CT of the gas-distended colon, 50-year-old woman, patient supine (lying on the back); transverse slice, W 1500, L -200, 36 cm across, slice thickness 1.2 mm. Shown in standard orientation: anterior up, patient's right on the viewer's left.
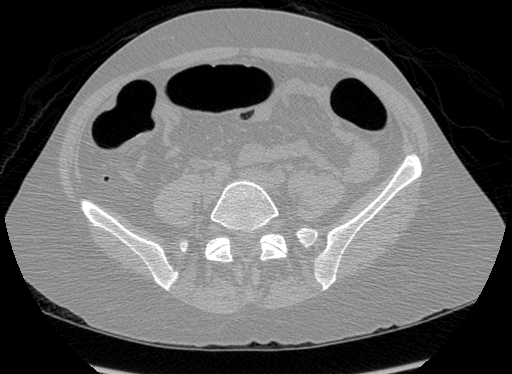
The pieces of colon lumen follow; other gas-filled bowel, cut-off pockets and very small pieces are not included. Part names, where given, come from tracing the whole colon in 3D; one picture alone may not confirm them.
Positions are pixels; a box gives two corners and an outline is an SVG path.
Level: about 2 cm below the top of the iliac crests. 3 separate pieces of colon lumen.
Cecum, on the patient's right, at outline M137 80L146 81L154 88V101L149 115L153 126L139 131L116 146L99 145L93 136L94 122L101 114L117 105L118 95L127 84Z: 2.5 cm wide, filled with gas. Transverse colon, near the midline, at x1=167 y1=65 x2=271 y2=111: 3.1 cm wide, no fluid. Junction of the sigmoid and descending colon, on the patient's left, at x1=331 y1=79 x2=385 y2=129: 2.8 cm wide, gas only.
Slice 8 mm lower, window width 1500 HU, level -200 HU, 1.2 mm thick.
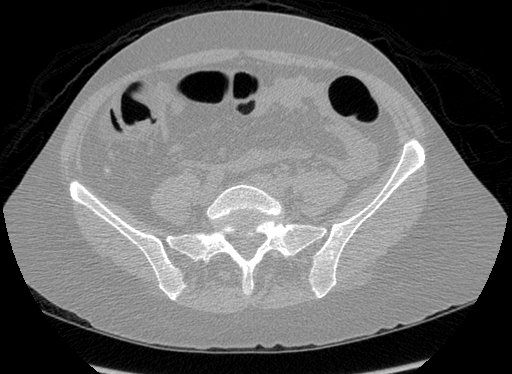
4 separate pieces of colon lumen.
Cecum, on the patient's right, at outline M124 93H126L133 101L146 107L149 116L147 115L143 119L139 120L135 119L131 123L126 122L123 118L122 111V96Z: 1.4 cm wide, filled with gas. Transverse colon, on the patient's right, at x1=180 y1=72 x2=227 y2=102: 2.1 cm wide, gas only. Transverse colon, near the midline, at x1=234 y1=73 x2=256 y2=97: 1.4 cm wide, filled with gas. Junction of the sigmoid and descending colon, on the patient's left, at x1=329 y1=76 x2=377 y2=120: 2.5 cm wide, no fluid.
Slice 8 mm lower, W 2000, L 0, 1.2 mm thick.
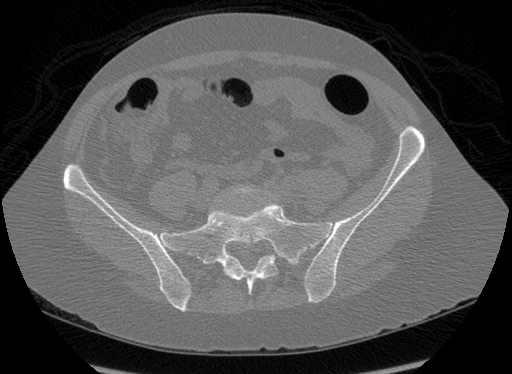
Colon lumen: 2 pieces.
Cecum, on the patient's right, at x1=128 y1=78 x2=156 y2=108: 1.5 cm wide, gas-filled, no fluid. Junction of the sigmoid and descending colon, on the patient's left, at x1=325 y1=75 x2=367 y2=113: 2.4 cm wide, gas-filled, no fluid.